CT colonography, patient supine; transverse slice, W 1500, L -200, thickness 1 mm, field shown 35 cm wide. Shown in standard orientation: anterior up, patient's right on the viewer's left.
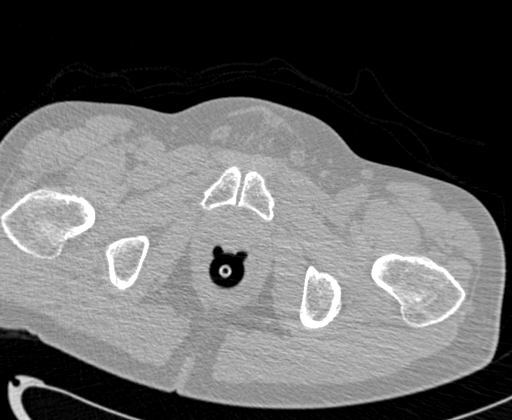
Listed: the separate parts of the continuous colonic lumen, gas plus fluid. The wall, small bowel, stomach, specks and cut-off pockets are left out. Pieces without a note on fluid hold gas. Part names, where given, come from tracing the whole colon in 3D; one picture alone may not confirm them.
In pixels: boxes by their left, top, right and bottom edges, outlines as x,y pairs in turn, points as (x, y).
The slice lies about 19 cm below the iliac crests. Colon lumen: one piece.
1. Rectum: outline (216,247,219,247,222,251,221,253,225,255,235,256,237,253,245,254,241,261,243,268,242,275,240,279,231,286,224,286,216,283,210,273,211,264,215,258,214,249); 2.2 cm wide.